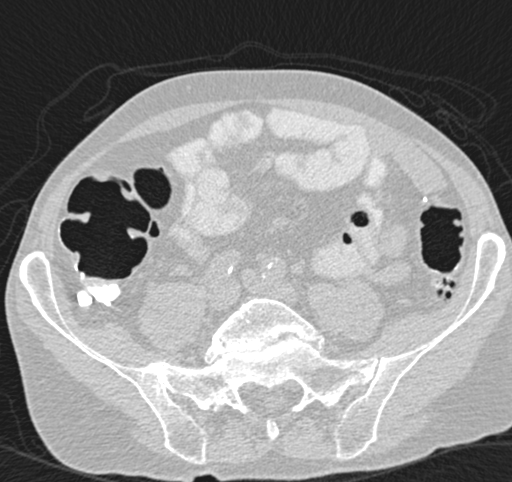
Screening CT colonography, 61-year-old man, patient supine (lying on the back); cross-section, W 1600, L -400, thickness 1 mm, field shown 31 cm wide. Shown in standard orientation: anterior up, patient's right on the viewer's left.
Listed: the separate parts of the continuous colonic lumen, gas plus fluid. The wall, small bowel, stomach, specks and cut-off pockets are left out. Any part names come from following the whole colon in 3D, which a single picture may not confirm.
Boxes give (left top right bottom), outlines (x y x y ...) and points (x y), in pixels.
Height: about 4 cm below the top of the iliac crests. The open lumen of the colon shows in 4 places.
1. Ascending colon near the cecum, on the patient's right: (61 178 149 278); 3.2 cm wide; gas, with bright residue at its wall.
2. Ascending colon, on the patient's right: (103 287 115 302); 0.7 cm wide; fluid-filled, almost no gas, tagged (1710 HU).
3. Cecum-ascending junction, on the patient's right: (135 169 170 207); 1.9 cm wide; no fluid.
4. Sigmoid colon near the descending colon, on the patient's left: (421 207 462 271); 2.2 cm wide; gas only.